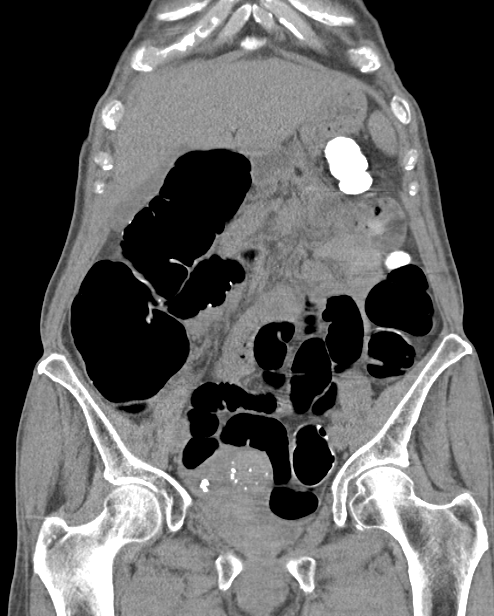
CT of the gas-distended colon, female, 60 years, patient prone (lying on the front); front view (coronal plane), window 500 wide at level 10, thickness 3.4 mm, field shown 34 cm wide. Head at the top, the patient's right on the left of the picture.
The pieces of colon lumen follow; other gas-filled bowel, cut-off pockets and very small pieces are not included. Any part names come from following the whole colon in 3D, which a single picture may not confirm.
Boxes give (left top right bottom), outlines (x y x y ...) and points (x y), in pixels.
Colon lumen: 9 pieces.
1. Upper cecum or lowest ascending colon, on the patient's right: (72 261 187 400); 5.3 cm wide; no fluid.
2. Transverse colon near the right colic (hepatic) flexure, on the patient's right: outline (212 151 234 153 246 159 250 181 236 209 221 221 222 230 212 232 213 238 205 251 189 265 176 257 166 259 170 265 183 267 185 275 175 291 165 296 126 253 123 244 129 241 124 238 125 230 145 208 152 218 157 216 150 206 154 198 171 202 161 190 180 158); 4.9 cm wide; filled with gas.
3. Transverse colon, on the patient's right: outline (212 258 225 263 234 262 240 267 242 278 240 280 230 278 229 287 223 290 223 299 215 305 208 301 203 307 198 308 197 312 187 316 171 312 172 301 183 291 191 275 202 262 210 261); 2.4 cm wide; gas only.
4. Sigmoid colon, on the patient's left: (294 427 332 483); 2.5 cm wide; gas-filled; some tagged residue lies along the wall.
5. Splenic flexure, on the patient's left: (326 137 370 192); 2.2 cm wide; filled with fluid, contrast-tagged, about 2660 HU.
6. Transverse colon, on the patient's left: (366 283 430 334); 2.8 cm wide; filled with gas.
7. Junction of the sigmoid and descending colon, on the patient's left: (368 333 412 376); 1.9 cm wide; gas-filled, no fluid.
8. Transverse colon, on the patient's left: (388 254 407 266); 0.9 cm wide; fluid-filled, almost no gas, contrast-tagged, about 2520 HU.
9. Transverse colon, on the patient's left: outline (407 266 414 266 419 269 426 283 425 287 423 288 408 285 405 282 398 281 390 277 389 275 396 271 397 269 401 269); 1.3 cm wide; no fluid.